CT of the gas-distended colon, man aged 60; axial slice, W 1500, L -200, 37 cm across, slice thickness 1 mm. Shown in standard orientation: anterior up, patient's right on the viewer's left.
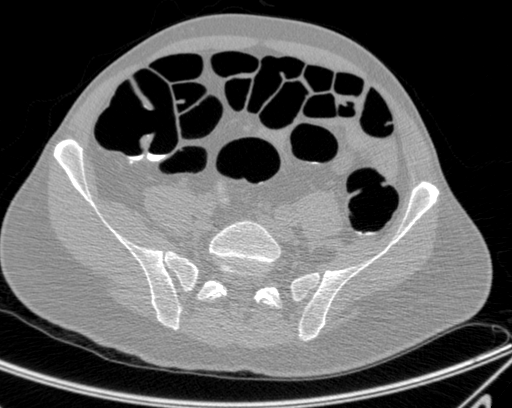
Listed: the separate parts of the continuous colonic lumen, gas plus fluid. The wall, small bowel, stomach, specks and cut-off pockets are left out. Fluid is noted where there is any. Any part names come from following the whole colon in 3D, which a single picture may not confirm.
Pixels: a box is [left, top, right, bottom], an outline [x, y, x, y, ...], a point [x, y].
The fluid lies against the back wall of the bowel, so the patient is supine (lying on the back).
The slice lies about 4 cm below the iliac crests. Colon lumen: 4 pieces.
1. Colon, on the patient's right: outline [143, 69, 167, 85, 171, 98, 176, 143, 158, 160, 130, 160, 123, 151, 103, 146, 95, 134, 99, 117, 125, 81, 144, 109, 155, 109, 134, 75]; 3.5 cm wide; about 5% fluid, tagged (760 HU), up to 9 mm deep, fluid at [128, 149, 166, 160].
2. Colon, near the midline: [217, 138, 279, 182]; 2.9 cm wide.
3. Colon, on the patient's left: [291, 124, 336, 161]; 2.5 cm wide.
4. Colon, on the patient's left: [347, 169, 397, 235]; 2.8 cm wide; 5% of it is fluid, tagged bright, near 220 HU, up to 5 mm deep, fluid at [356, 229, 374, 235].